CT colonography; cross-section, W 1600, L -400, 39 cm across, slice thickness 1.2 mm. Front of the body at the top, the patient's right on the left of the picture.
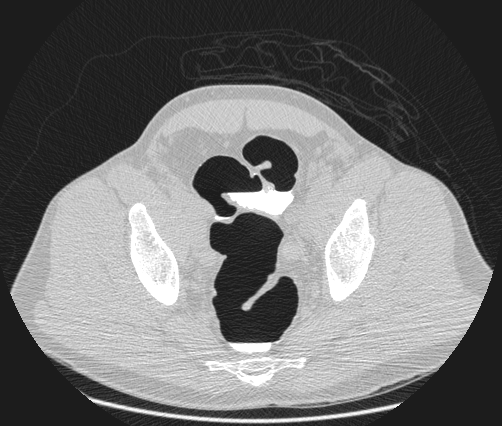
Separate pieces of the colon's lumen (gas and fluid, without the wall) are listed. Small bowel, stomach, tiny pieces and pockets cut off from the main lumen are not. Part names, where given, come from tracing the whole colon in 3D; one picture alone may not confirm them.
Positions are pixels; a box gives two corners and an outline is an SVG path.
Patient supine (lying on the back): fluid settles along the back wall.
Height: about 11 cm below the iliac crests. 3 separate pieces of colon lumen.
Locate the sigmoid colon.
Near the midline, outline M217 156L236 160L246 168L251 179L256 175L258 177L263 190V210L242 206L232 199L227 191H223L220 196L235 210L231 215H219L214 206L200 195L193 185L195 175L207 160Z, 2.8 cm wide, 20% of it is fluid, tagged bright, near 910 HU, up to 17 mm deep, fluid at x1=228 y1=189 x2=263 y2=210; stretch from the rectum to the sigmoid colon, near the midline, x1=210 y1=213 x2=297 y2=352, 4.2 cm wide, 5% of it is fluid, tagged (920 HU), up to 9 mm deep, fluid at x1=228 y1=341 x2=274 y2=352; near the midline, outline M259 136L281 141L291 149L297 161L296 170L292 175L294 182L291 186V201L279 214L269 213V190L273 191L276 187L261 173L263 170L270 169L272 162L265 159L254 165L243 155L245 145Z, 2.0 cm wide, about 20% fluid, tagged (1000 HU), up to 21 mm deep, fluid at x1=269 y1=188 x2=291 y2=214.